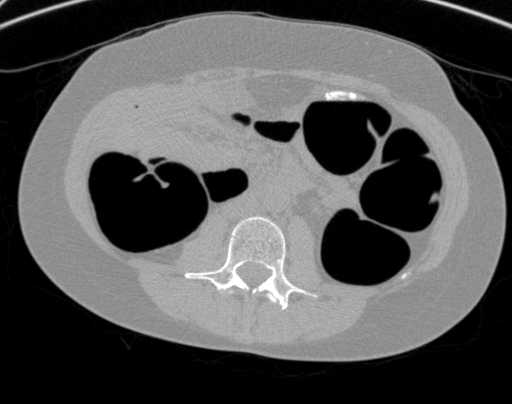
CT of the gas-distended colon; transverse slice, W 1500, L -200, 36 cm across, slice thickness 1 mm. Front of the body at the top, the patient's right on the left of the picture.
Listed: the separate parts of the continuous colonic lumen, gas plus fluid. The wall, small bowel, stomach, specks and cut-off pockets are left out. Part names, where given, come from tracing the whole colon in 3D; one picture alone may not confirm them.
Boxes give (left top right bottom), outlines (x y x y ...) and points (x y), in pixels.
Position: prone (lying on the front), as the fluid layers on the anterior side.
The slice lies about 6 cm above the iliac crests. The open lumen of the colon shows in 4 places.
Colon, on the patient's right, at (89 153 207 251): 4.8 cm wide, gas-filled, no fluid. Colon, on the patient's left, at (303 92 390 174): 4.4 cm wide, fluid fills about 5%, tagged (290 HU), up to 8 mm deep, fluid at (326 92 371 102). Colon, on the patient's left, at (321 209 409 284): 4.5 cm wide, gas only. Colon, on the patient's left, at (360 129 440 231): 4.3 cm wide, no fluid.